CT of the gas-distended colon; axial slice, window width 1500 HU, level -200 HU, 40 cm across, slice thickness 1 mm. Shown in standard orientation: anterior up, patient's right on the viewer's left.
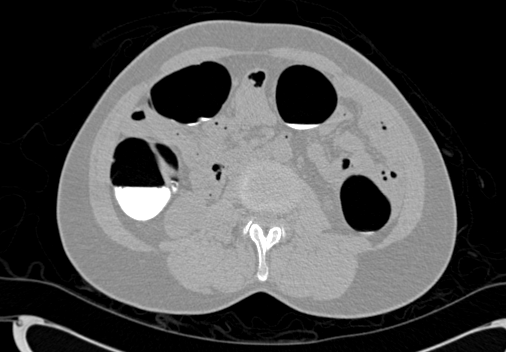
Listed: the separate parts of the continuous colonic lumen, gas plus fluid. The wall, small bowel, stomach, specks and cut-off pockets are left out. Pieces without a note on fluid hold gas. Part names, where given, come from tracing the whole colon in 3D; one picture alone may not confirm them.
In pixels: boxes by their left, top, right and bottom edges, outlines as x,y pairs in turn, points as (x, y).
The fluid lies against the back wall of the bowel, so the patient is supine (face up).
Height: about 4 cm above the iliac crests. Colon lumen: 5 pieces.
1. Ascending colon, on the patient's right: (l=111, t=138, r=166, b=220); 3.9 cm wide; about 45% fluid, contrast-tagged, about 870 HU, up to 28 mm deep, fluid at (l=114, t=185, r=166, b=220).
2. Transverse colon, on the patient's right: (l=151, t=62, r=230, b=122); 4.0 cm wide.
3. Ascending colon, on the patient's right: (l=156, t=144, r=177, b=167); 0.8 cm wide.
4. Transverse colon, on the patient's left: (l=276, t=65, r=336, b=128); 4.5 cm wide; about 5% fluid, tagged bright, near 970 HU, up to 5 mm deep, fluid at (l=287, t=123, r=315, b=128).
5. Descending colon, on the patient's left: (l=341, t=176, r=389, b=230); 3.4 cm wide.